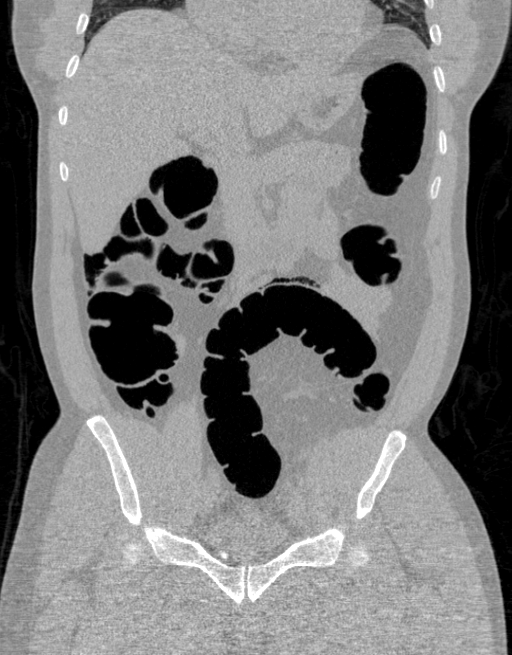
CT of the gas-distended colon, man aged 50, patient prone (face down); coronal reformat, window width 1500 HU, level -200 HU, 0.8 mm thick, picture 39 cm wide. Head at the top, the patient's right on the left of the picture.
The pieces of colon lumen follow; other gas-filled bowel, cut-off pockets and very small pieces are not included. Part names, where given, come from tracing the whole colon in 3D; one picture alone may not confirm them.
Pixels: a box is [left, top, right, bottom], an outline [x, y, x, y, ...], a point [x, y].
The open lumen of the colon shows in 8 places.
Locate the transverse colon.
Transverse colon running into the hepatic flexure, on the patient's right, [150, 157, 216, 217], 3.7 cm wide, gas only; on the patient's right, [186, 214, 205, 228], 0.7 cm wide, gas-filled, no fluid; on the patient's left, outline [363, 225, 375, 226, 383, 231, 383, 235, 376, 240, 377, 243, 383, 245, 388, 239, 392, 241, 394, 252, 387, 254, 397, 259, 399, 269, 391, 282, 387, 280, 389, 273, 384, 272, 379, 276, 378, 284, 369, 284, 356, 272, 354, 260, 344, 256, 341, 240, 343, 236], 2.6 cm wide, gas only; left colic (splenic) flexure running into the transverse colon, on the patient's left, [360, 63, 425, 194], 4.4 cm wide, gas-filled, no fluid.
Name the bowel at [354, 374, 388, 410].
Sigmoid-descending junction, 1.8 cm wide, gas-filled, no fluid.
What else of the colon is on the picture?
Cecum, on the patient's right, [88, 287, 177, 383], 4.7 cm wide, filled with gas.
Cecum, on the patient's right, [109, 275, 123, 284], 0.6 cm wide, no fluid.
Sigmoid colon, across the midline, outline [274, 286, 302, 287, 331, 299, 368, 335, 375, 357, 358, 375, 344, 376, 337, 365, 325, 364, 334, 347, 318, 352, 315, 344, 303, 343, 305, 327, 295, 335, 277, 326, 277, 337, 253, 352, 238, 349, 243, 356, 238, 359, 248, 367, 248, 389, 241, 394, 253, 399, 261, 418, 260, 429, 250, 435, 264, 436, 280, 462, 272, 487, 250, 496, 237, 490, 224, 471, 229, 463, 222, 465, 212, 449, 208, 426, 216, 418, 206, 412, 201, 381, 205, 359, 225, 358, 208, 350, 211, 330, 221, 328, 226, 312, 235, 308, 242, 314, 244, 298, 263, 296], 3.8 cm wide, gas only.